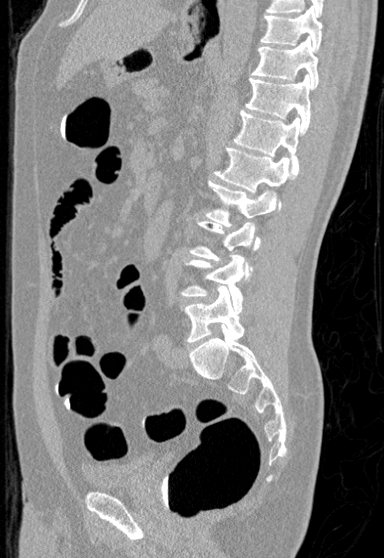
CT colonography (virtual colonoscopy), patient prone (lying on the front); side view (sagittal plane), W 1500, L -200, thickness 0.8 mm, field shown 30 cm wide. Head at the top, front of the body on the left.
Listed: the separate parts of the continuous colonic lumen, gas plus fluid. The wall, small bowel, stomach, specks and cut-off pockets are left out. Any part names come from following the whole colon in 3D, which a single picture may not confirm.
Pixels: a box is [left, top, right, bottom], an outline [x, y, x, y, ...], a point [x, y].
The plane lies 1 cm left of the midline. The open lumen of the colon shows in 6 places.
| Part | Place | Width | Content |
| --- | --- | --- | --- |
| sigmoid colon | [59, 361, 106, 417] | 2.7 cm | gas, with bright residue at its wall |
| transverse colon | [60, 97, 109, 146] | 3.1 cm | about 5% fluid, tagged (1000 HU), up to 6 mm deep, fluid at [60, 117, 67, 136] |
| sigmoid colon | [85, 424, 126, 460] | 2.6 cm | gas-filled, no fluid |
| sigmoid colon | [145, 410, 185, 441] | 2.0 cm | no fluid |
| rectum | [169, 418, 259, 516] | 5.2 cm | gas-filled; some tagged residue lies along the wall |
| upper rectum or lowest sigmoid colon | [196, 400, 225, 422] | 1.6 cm | filled with gas |